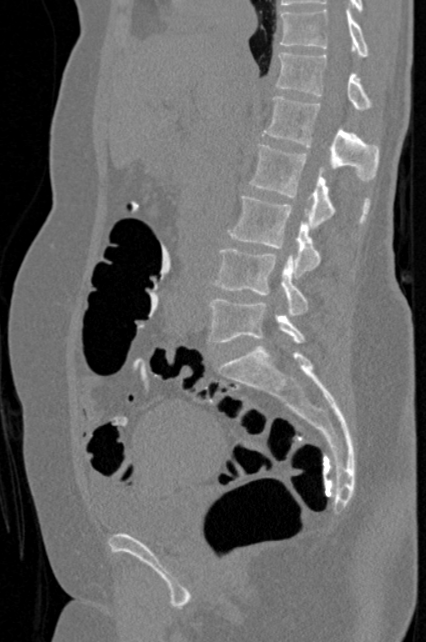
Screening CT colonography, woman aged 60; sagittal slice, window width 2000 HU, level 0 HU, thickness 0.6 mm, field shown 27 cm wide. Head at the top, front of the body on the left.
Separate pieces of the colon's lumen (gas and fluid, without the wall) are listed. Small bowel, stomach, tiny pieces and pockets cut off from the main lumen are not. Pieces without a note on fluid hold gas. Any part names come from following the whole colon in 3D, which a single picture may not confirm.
Positions are pixels; a box gives two corners and an outline is an SVG path.
Position: supine, as the fluid layers on the back side.
The plane lies 1 cm right of the midline. Colon lumen: 9 pieces.
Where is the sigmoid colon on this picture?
x1=88 y1=423 x2=122 y2=475, 1.8 cm wide; outline M179 347H184L186 350H194L198 352L201 357L199 362L203 366L201 376H199L189 387L184 386V383L186 382L184 380L191 377L194 374V371L188 364H182L176 375L168 376L165 379L161 374L152 370L150 361L156 348L164 351L163 356L167 365L172 366L175 362Z, 1.0 cm wide; x1=219 y1=397 x2=240 y2=416, 0.9 cm wide; outline M238 446L241 448H245L246 450L255 451L259 453L262 457L266 458L269 461L270 466L267 467V465L263 462L257 468L256 471L247 472L236 459L234 450L235 447Z, 1.2 cm wide; x1=243 y1=410 x2=264 y2=432, 1.1 cm wide; outline M276 418H280L281 420L286 421L292 427L294 432L293 435L288 437L289 447L283 456V459L279 460L273 454L269 442L271 428Z, 1.2 cm wide.
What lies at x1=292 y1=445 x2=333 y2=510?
Rectosigmoid region, 2.1 cm wide, 20% of it is fluid, contrast-tagged, about 1010 HU, up to 8 mm deep, fluid at x1=321 y1=455 x2=333 y2=500.
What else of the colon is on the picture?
Transverse colon near the hepatic flexure, outline M125 219L141 221L157 240L164 242L170 268L162 278L156 274L148 276L157 286L156 308L146 319L133 320L141 326L135 330L119 369L99 374L88 364L84 352V317L89 295L97 290L92 283L95 267L100 262L113 263L104 255L105 251L119 245L112 243L110 235L117 222Z, 3.6 cm wide, 5% of it is fluid, tagged (620 HU), up to 8 mm deep, fluid at x1=158 y1=240 x2=170 y2=278 and x1=145 y1=285 x2=157 y2=314.
Rectum, x1=204 y1=478 x2=300 y2=551, 3.9 cm wide.